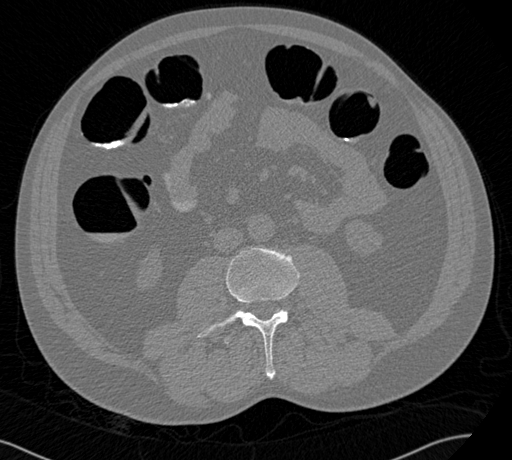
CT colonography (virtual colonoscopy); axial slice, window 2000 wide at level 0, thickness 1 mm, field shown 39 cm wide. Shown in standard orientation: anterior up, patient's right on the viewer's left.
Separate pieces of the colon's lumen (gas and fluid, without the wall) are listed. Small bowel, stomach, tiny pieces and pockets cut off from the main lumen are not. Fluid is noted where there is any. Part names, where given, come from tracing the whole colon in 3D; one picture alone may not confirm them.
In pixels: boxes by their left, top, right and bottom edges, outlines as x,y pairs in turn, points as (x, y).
Position: supine, as the fluid layers on the back side.
The slice lies about 5 cm above the top of the iliac crests. Colon lumen: 9 pieces.
1. Ascending colon, on the patient's right: (l=73, t=176, r=135, b=241); 3.9 cm wide; about 10% fluid, about 130 HU, up to 8 mm deep, fluid at (l=87, t=231, r=129, b=241).
2. Transverse colon near the hepatic flexure, on the patient's right: (l=81, t=77, r=145, b=148); 3.6 cm wide; about 5% fluid, contrast-tagged, about 1240 HU, up to 8 mm deep, fluid at (l=93, t=138, r=124, b=148).
3. Ascending colon, on the patient's right: outline (123,179,136,179,142,183,148,195,148,202,146,207,142,208,127,192,121,181); 1.2 cm wide.
4. Transverse colon near the hepatic flexure, on the patient's right: (l=133, t=116, r=149, b=142); 0.5 cm wide.
5. Transverse colon, on the patient's right: (l=146, t=55, r=201, b=107); 3.2 cm wide; about 10% fluid, tagged bright, near 540 HU, up to 8 mm deep, fluid at (l=163, t=98, r=195, b=107).
6. Transverse colon, near the midline: (l=266, t=45, r=321, b=101); 3.5 cm wide.
7. Transverse colon, on the patient's left: outline (328,67,332,69,336,77,334,87,326,96,315,100,313,96); 1.1 cm wide.
8. Transverse colon, on the patient's left: (l=329, t=93, r=378, b=141); 2.9 cm wide; fluid fills about 5%, contrast-tagged, about 260 HU, up to 5 mm deep, fluid at (l=341, t=136, r=356, b=141).
9. Descending colon, on the patient's left: (l=384, t=135, r=427, b=187); 2.8 cm wide.